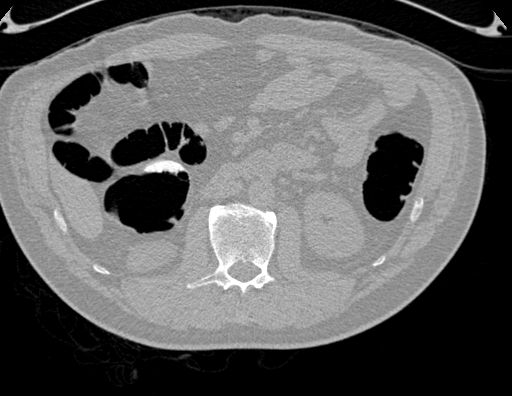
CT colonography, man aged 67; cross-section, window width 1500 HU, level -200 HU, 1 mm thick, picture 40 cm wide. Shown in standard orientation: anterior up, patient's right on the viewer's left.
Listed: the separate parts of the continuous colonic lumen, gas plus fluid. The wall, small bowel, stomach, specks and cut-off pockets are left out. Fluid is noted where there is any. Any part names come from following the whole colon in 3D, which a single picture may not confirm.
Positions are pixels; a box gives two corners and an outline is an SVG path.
Patient prone (face down): fluid settles along the front wall.
The slice lies about 8 cm above the iliac crests. 2 separate pieces of colon lumen.
Ascending colon near the hepatic flexure, on the patient's right, at x1=105 y1=161 x2=188 y2=232: 4.2 cm wide, 10% of it is fluid, contrast-tagged, about 530 HU, up to 11 mm deep, fluid at x1=144 y1=161 x2=184 y2=174. Descending colon, on the patient's left, at x1=363 y1=133 x2=422 y2=220: 3.4 cm wide.